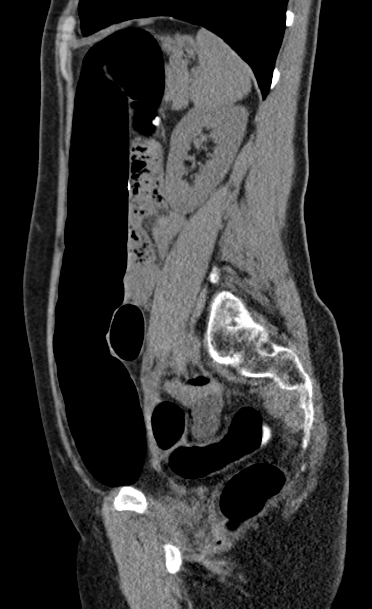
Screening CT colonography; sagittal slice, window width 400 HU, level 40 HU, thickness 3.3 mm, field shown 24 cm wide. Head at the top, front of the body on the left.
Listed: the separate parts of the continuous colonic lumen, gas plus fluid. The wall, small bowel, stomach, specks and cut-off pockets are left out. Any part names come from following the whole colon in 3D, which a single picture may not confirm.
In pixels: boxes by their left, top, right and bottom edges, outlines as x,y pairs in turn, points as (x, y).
Patient supine (lying on the back): fluid settles along the posterior wall.
The plane lies 5 cm left of the midline. The open lumen of the colon shows in 5 places.
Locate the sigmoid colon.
(l=153, t=404, r=182, b=448), 1.9 cm wide, no fluid; outline (243,408,258,412,263,424,270,430,270,438,265,443,242,450,237,455,226,458,220,465,196,476,185,476,177,471,172,463,176,452,191,449,204,451,212,446,221,445,231,434,236,416), 2.1 cm wide, fluid fills about 10%, tagged (220 HU), up to 8 mm deep, fluid at (l=259, t=418, r=270, b=444).
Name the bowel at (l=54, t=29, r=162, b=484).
Transverse colon near the splenic flexure, 4.7 cm wide, no fluid.
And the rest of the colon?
Junction of the sigmoid and descending colon, (l=111, t=306, r=142, b=358), 2.0 cm wide, no fluid.
Rectum, outline (259,464,272,467,281,475,278,488,262,498,255,512,245,517,230,516,222,507,222,497,227,485,237,475), 2.5 cm wide, filled with gas.